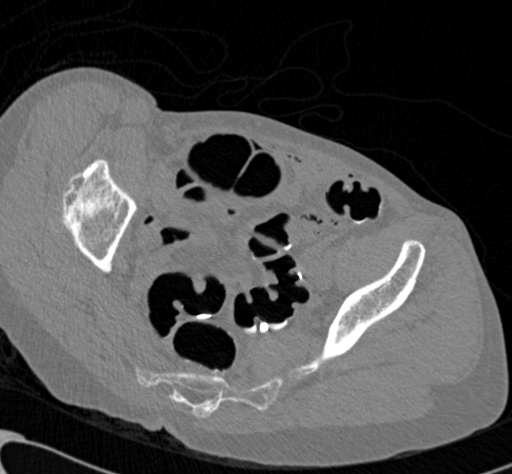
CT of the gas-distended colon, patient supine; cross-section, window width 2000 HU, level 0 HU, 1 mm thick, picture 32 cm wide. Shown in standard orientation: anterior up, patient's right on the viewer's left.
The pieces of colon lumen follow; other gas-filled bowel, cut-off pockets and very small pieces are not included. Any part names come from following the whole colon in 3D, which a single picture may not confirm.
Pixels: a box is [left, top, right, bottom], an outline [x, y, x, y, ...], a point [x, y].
Height: about 11 cm below the iliac crests. The open lumen of the colon shows in 8 places.
Sigmoid colon, on the patient's right, at outline [176, 273, 189, 278, 197, 295, 204, 292, 207, 279, 212, 278, 222, 285, 224, 297, 215, 312, 203, 310, 197, 314, 189, 313, 179, 299, 173, 299, 171, 305, 178, 313, 174, 316, 174, 323, 168, 332, 161, 335, 150, 318, 149, 291, 160, 276]: 1.7 cm wide, gas-filled; some tagged residue lies along the wall. Sigmoid colon near the rectum, on the patient's right, at [174, 323, 234, 368]: 2.3 cm wide, filled with gas. Cecum, on the patient's right, at [189, 135, 250, 189]: 2.9 cm wide, filled with gas. Cecum, near the midline, at [234, 153, 279, 196]: 2.1 cm wide, filled with gas. Sigmoid colon, near the midline, at outline [284, 256, 293, 261, 294, 265, 286, 272, 289, 276, 297, 276, 293, 285, 307, 292, 306, 300, 294, 300, 290, 304, 292, 312, 285, 317, 286, 323, 279, 328, 263, 330, 266, 319, 256, 314, 252, 318, 255, 329, 244, 330, 245, 326, 235, 320, 237, 296, 242, 294, 249, 305, 253, 302, 251, 290, 262, 288, 268, 299, 274, 302, 279, 293, 270, 286, 277, 285, 279, 280, 274, 270, 267, 268, 264, 263]: 1.5 cm wide, 10% of it is fluid, tagged (1000 HU), up to 8 mm deep, fluid at [263, 318, 287, 330] and [244, 325, 255, 331]. Sigmoid colon, near the midline, at [249, 238, 275, 256]: 0.6 cm wide, gas only. Sigmoid colon, near the midline, at outline [280, 214, 286, 215, 286, 219, 282, 224, 282, 229, 287, 236, 286, 244, 281, 241, 279, 242, 275, 237, 255, 230, 257, 226, 266, 223]: 1.1 cm wide, gas-filled, no fluid. Sigmoid colon, on the patient's left, at outline [339, 181, 342, 182, 342, 192, 350, 193, 354, 189, 354, 182, 359, 184, 359, 189, 362, 192, 367, 193, 371, 188, 375, 189, 379, 197, 376, 214, 373, 217, 369, 216, 368, 220, 363, 223, 356, 223, 351, 216, 351, 207, 347, 203, 342, 205, 342, 212, 337, 212, 329, 203, 327, 194, 330, 188]: 1.7 cm wide, 5% of it is fluid, tagged bright, near 440 HU, up to 4 mm deep, fluid at [355, 217, 368, 223].